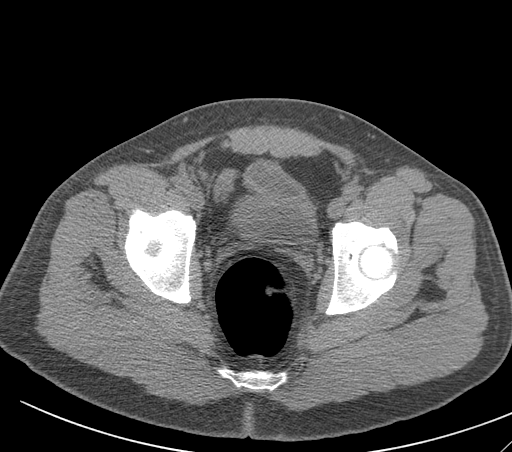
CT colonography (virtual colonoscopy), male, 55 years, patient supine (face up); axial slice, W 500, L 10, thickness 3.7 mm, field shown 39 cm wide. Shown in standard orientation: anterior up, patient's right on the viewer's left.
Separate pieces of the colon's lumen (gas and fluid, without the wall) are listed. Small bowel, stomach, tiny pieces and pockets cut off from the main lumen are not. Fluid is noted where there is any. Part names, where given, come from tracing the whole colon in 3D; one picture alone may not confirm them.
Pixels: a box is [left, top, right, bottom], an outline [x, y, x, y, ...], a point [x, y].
The slice lies about 14 cm below the iliac crests. Colon lumen: one piece.
Rectum, near the midline, at [217, 259, 290, 354]: 4.2 cm wide.